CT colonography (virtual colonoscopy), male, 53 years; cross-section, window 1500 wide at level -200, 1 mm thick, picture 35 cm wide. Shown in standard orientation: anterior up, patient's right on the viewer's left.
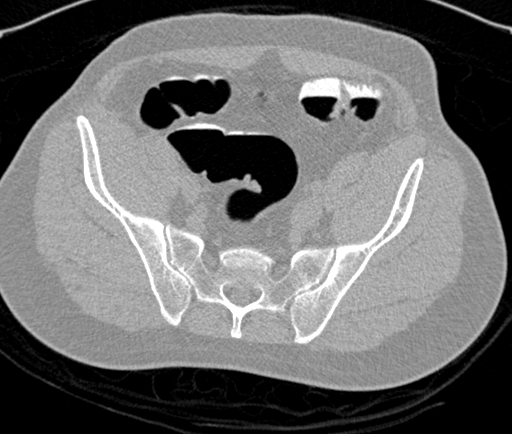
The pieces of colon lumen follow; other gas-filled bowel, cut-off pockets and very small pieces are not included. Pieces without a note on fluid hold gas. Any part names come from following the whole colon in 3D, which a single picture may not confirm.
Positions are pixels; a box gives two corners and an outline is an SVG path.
Position: prone, as the fluid layers on the anterior side.
Height: about 7 cm below the top of the iliac crests. Colon lumen: 4 pieces.
Sigmoid colon, on the patient's right, at outline M197 75L218 76L226 82L229 94L217 110H198L189 115L177 103L169 102L178 117L166 126L154 127L142 118L141 108L150 89L159 90L160 84L169 77H186L189 82L190 78Z: 2.4 cm wide, about 10% fluid, tagged bright, near 280 HU, up to 5 mm deep, fluid at x1=190 y1=75 x2=219 y2=82 and x1=167 y1=76 x2=188 y2=81. Sigmoid colon near the rectum, near the midline, at outline M195 124L215 125L225 132L258 131L279 139L294 156L296 175L292 187L253 216L232 217L228 211L230 197L240 190L260 194L262 186L249 172L242 178L212 181L206 169L194 171L168 137Z: 3.2 cm wide, 5% of it is fluid, tagged bright, near 530 HU, fluid at x1=186 y1=124 x2=247 y2=135 and x1=250 y1=131 x2=263 y2=135. Sigmoid colon, on the patient's left, at x1=300 y1=78 x2=338 y2=119: 2.2 cm wide, 55% of it is fluid, tagged (590 HU), up to 15 mm deep, fluid at x1=300 y1=78 x2=338 y2=99. Sigmoid-descending junction, on the patient's left, at x1=350 y1=85 x2=380 y2=119: 1.5 cm wide, 50% of it is fluid, tagged (520 HU), up to 10 mm deep, fluid at x1=350 y1=85 x2=380 y2=99.